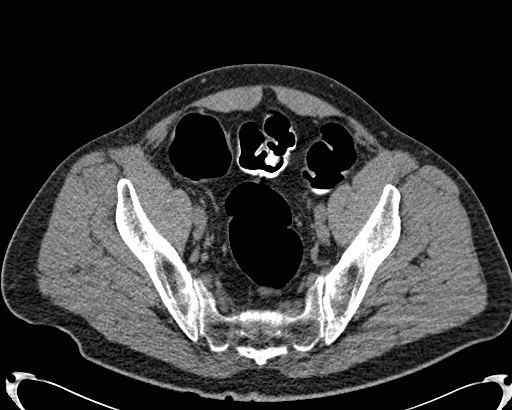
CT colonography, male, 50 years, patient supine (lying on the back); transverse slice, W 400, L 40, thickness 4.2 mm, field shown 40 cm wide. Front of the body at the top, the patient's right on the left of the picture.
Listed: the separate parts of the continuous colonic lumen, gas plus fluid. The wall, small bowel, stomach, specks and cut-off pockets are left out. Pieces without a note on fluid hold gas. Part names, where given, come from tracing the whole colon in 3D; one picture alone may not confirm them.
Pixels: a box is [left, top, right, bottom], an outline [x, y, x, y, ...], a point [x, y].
Level: about 9 cm below the iliac crests. Colon lumen: 3 pieces.
| Part | Side | Place | Width | Content |
| --- | --- | --- | --- | --- |
| cecum | on the patient's right | [172, 115, 229, 178] | 4.0 cm | gas |
| sigmoid colon near the rectum | near the midline | [228, 185, 300, 285] | 4.5 cm | gas |
| sigmoid colon | on the patient's left | outline [328, 125, 339, 126, 346, 133, 351, 142, 352, 160, 346, 168, 338, 172, 341, 176, 340, 179, 329, 186, 324, 193, 317, 193, 313, 190, 315, 182, 312, 179, 317, 176, 317, 173, 309, 164, 308, 154, 317, 143, 322, 143, 330, 152, 335, 149, 323, 137, 326, 133, 323, 128] | 2.1 cm | fluid fills about 5%, tagged bright, near 390 HU, up to 6 mm deep, fluid at [313, 186, 328, 193] |